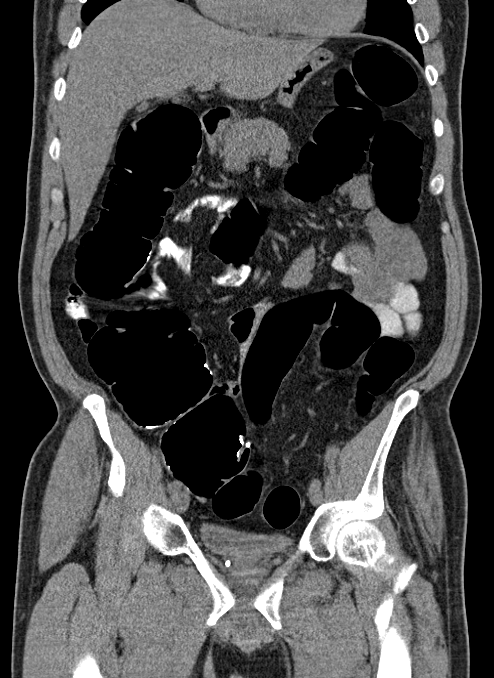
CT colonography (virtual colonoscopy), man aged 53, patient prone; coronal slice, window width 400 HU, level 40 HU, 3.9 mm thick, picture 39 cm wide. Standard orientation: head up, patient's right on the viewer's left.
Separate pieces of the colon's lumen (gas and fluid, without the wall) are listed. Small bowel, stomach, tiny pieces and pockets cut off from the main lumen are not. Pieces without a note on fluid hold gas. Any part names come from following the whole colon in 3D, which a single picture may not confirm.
Positions are pixels; a box gives two corners and an outline is an SVG path.
Colon lumen: 12 pieces.
1. Transverse colon near the hepatic flexure, on the patient's right: outline M168 105L190 111L199 124L198 149L190 158L194 162L183 167L190 168L189 174L176 186L163 184L158 188L171 195L170 203L164 214L157 215L161 223L154 236H138L149 242V249L144 262L121 285V290L104 296L89 292L77 277L78 252L88 248L82 240L95 230L102 211H111L104 206L107 189L109 183L119 184L111 178L112 171L116 167L130 175L134 173L116 161L120 137L128 127L138 137L140 122Z; 4.6 cm wide.
2. Ascending colon near the cecum, on the patient's right: x1=89 y1=311 x2=211 y2=424; 6.3 cm wide; gas, with bright residue at its wall.
3. Cecum, on the patient's right: outline M214 396L231 402L242 425L243 433L237 435L240 445L235 461L239 463L247 451V455L243 466L229 476H220V483L207 495L195 492L176 475L167 462L162 442L172 426Z; 5.4 cm wide; gas, with bright residue at its wall.
4. Transverse colon, near the midline: outline M240 203L250 206L260 223V229L256 231V238L247 252L236 258L225 260L212 250V241L226 219L234 220L232 213Z; 2.8 cm wide.
5. Sigmoid colon, near the midline: x1=214 y1=475 x2=260 y2=517; 2.5 cm wide.
6. Sigmoid colon, on the patient's left: outline M329 293L345 294L368 310L378 324V335L350 363H329L321 345L329 329L338 330L341 326L333 322L338 305L336 294L328 315L311 321L303 344L278 382L267 415L256 419L247 404L243 379L247 357L265 317L287 304Z; 3.6 cm wide.
7. Sigmoid colon, on the patient's left: x1=264 y1=488 x2=298 y2=526; 2.6 cm wide.
8. Transverse colon, on the patient's left: outline M343 73L352 79L353 93L370 105L378 120L366 138V148L361 150V162L347 178L335 182L318 196L298 197L286 186L287 177L295 165L302 166L300 156L306 145L320 146L314 134L320 123L339 109L369 110L340 103L337 79Z; 3.8 cm wide.
9. Splenic flexure, on the patient's left: x1=353 y1=46 x2=416 y2=103; 3.7 cm wide.
10. Junction of the sigmoid and descending colon, on the patient's left: x1=358 y1=391 x2=371 y2=409; 0.9 cm wide.
11. Junction of the sigmoid and descending colon, on the patient's left: outline M383 338H390L407 345L412 351V358L407 368L396 376L385 389L376 393L362 386L361 382L364 378L371 376V372L365 366V361L372 347Z; 3.0 cm wide.
12. Descending colon, on the patient's left: x1=371 y1=123 x2=421 y2=219; 3.7 cm wide.